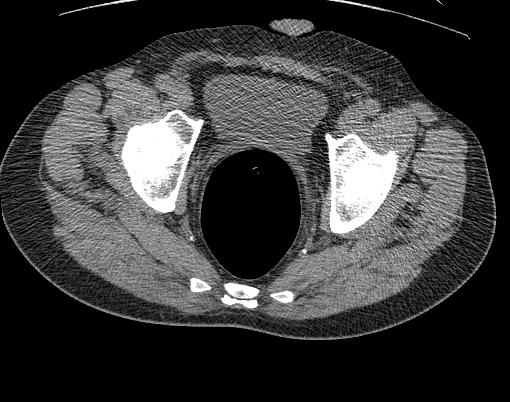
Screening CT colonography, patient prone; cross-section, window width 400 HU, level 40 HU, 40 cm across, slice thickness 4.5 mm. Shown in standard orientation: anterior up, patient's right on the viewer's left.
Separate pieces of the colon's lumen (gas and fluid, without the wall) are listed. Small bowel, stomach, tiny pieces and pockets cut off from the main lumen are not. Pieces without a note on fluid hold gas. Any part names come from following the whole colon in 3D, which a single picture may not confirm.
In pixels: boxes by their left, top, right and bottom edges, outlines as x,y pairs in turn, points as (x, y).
Level: about 12 cm below the iliac crests. Colon lumen: one piece.
Rectum, near the midline, at (l=202, t=151, r=299, b=277): 7.5 cm wide.